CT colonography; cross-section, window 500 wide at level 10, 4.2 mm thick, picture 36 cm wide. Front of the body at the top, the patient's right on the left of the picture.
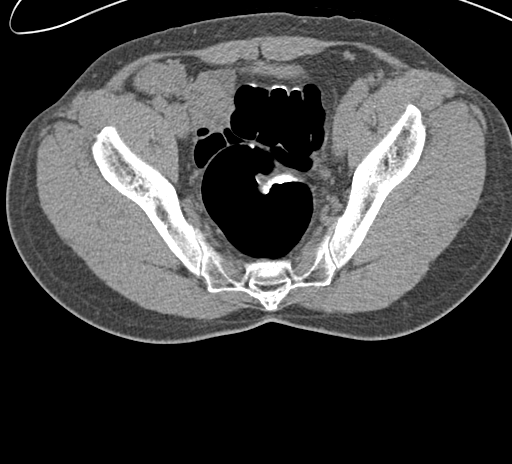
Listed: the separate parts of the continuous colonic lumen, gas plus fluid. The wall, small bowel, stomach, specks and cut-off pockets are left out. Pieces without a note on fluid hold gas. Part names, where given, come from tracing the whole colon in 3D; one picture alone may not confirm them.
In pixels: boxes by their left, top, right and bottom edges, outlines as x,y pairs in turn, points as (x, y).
The fluid lies against the anterior wall of the bowel, so the patient is prone.
Level: about 8 cm below the iliac crests. 2 separate pieces of colon lumen.
1. Rectum, across the midline: (l=202, t=146, r=311, b=255); 4.2 cm wide; a little fluid, contrast-tagged, about 620 HU, up to 7 mm deep, fluid at (l=271, t=176, r=302, b=185).
2. Transverse colon, near the midline: (l=232, t=86, r=323, b=155); 3.2 cm wide; gas-filled; some tagged residue lies along the wall.